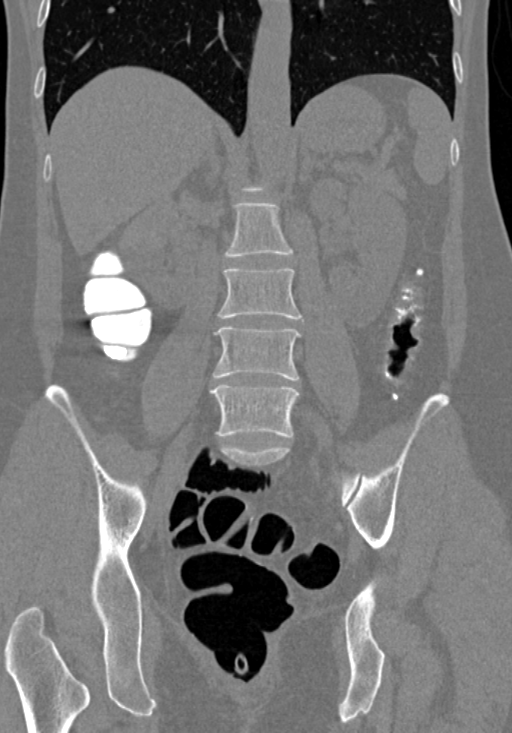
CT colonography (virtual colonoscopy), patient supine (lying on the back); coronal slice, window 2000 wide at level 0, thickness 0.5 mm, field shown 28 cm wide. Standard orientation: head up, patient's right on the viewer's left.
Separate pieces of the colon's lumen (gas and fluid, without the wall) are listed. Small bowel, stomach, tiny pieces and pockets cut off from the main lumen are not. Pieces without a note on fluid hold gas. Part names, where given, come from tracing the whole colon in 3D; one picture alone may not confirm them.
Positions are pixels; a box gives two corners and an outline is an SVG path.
Colon lumen: 7 pieces.
1. Cecum near the ascending colon, on the patient's right: x1=84 y1=252 x2=150 y2=355; 2.7 cm wide; filled with fluid, tagged (1240 HU).
2. Rectum, near the midline: outline M208 553L245 557L273 572L283 582L284 600L292 607L274 630L260 631L265 642L264 659L247 681L241 678L249 672L243 652L239 650L235 655L233 671H227L218 662L215 651L185 621L191 601L233 592L228 581L200 589H191L184 583L182 566L186 560Z; 3.2 cm wide.
3. Sigmoid colon, near the midline: outline M217 497H234L243 503L244 507L225 532L217 539L212 540L204 523V514L209 503Z; 1.6 cm wide.
4. Sigmoid colon, near the midline: x1=228 y1=525 x2=246 y2=548; 0.7 cm wide.
5. Sigmoid colon, near the midline: outline M268 514L276 515L282 519L286 526L290 528L293 537L288 548L283 551V544L286 537L285 533L276 541L268 554H259L252 548V541L258 530L261 519Z; 1.4 cm wide.
6. Sigmoid colon, on the patient's left: x1=289 y1=544 x2=338 y2=587; 1.7 cm wide.
7. Descending colon, on the patient's left: outline M407 322H410L408 328L410 336L416 341L412 346L406 348L404 351L406 356L402 362L398 364L397 366L399 369L396 374H393L390 367L394 360L390 353L391 351H397L400 347L396 343L394 338V328L395 326L404 325Z; 0.9 cm wide; gas, with bright residue at its wall.